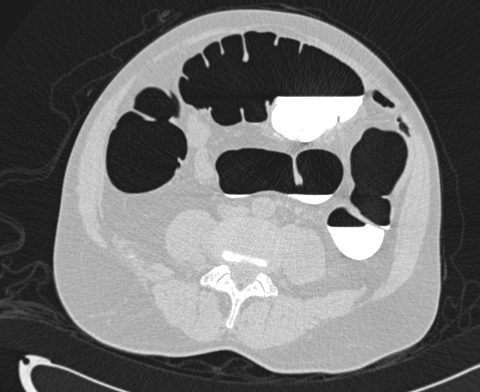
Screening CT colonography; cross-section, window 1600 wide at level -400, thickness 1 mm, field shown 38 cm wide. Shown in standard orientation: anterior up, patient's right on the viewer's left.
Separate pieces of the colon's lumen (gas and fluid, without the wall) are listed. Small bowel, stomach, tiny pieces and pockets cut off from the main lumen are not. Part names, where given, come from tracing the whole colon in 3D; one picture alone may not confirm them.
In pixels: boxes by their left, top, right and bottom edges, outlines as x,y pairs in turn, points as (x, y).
The fluid lies against the posterior wall of the bowel, so the patient is supine (face up).
Level: at the top of the iliac crests. The open lumen of the colon shows in 4 places.
1. Loop of colon, on the patient's right: (l=107, t=88, r=186, b=192); 5.4 cm wide; gas-filled, no fluid.
2. Loop of colon, across the midline: outline (252,31,274,34,274,46,280,38,291,39,298,41,299,54,305,44,348,66,363,88,354,114,344,121,338,117,316,137,303,141,278,131,275,96,270,103,268,99,264,101,265,119,246,120,241,106,240,120,226,125,213,118,210,105,197,108,186,102,179,87,182,77,189,78,183,71,185,63,200,54,208,68,205,48,217,42,223,55,221,41,232,35,241,38,241,60,245,63,249,53,244,35); 5.9 cm wide; about 20% fluid, tagged bright, near 1570 HU, up to 37 mm deep, fluid at (l=276, t=95, r=361, b=141).
3. Loop of colon, on the patient's left: (l=216, t=149, r=342, b=203); 3.5 cm wide; about 5% fluid, tagged bright, near 1160 HU, up to 9 mm deep, fluid at (l=288, t=193, r=330, b=203).
4. Loop of colon, on the patient's left: outline (371,128,398,134,405,144,406,157,391,190,380,196,389,203,389,221,378,248,365,258,353,258,336,244,328,219,333,211,343,208,365,225,376,225,351,200,356,185,351,153); 4.2 cm wide; 25% of it is fluid, contrast-tagged, about 1040 HU, up to 27 mm deep, fluid at (l=328, t=224, r=388, b=258).